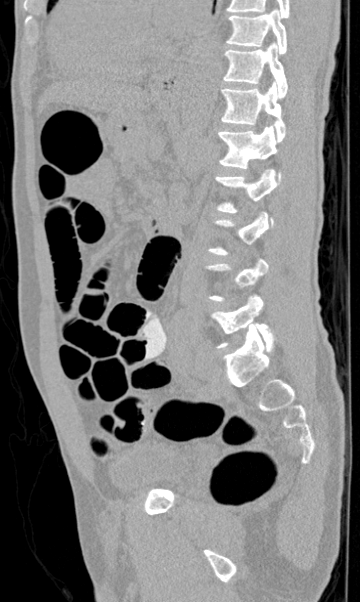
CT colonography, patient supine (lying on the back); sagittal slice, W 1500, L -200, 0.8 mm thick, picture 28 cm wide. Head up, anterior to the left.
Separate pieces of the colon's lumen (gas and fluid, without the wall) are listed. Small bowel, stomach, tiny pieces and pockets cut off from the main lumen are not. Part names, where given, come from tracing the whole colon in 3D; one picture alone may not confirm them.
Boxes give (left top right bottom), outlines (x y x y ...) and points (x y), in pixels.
The plane lies 2 cm left of the midline. The open lumen of the colon shows in 7 places.
Transverse colon at (41 111 101 173): 4.4 cm wide, gas-filled, no fluid. Sigmoid colon at (92 441 106 454): 0.9 cm wide, no fluid. Sigmoid colon at (101 416 113 431): 0.9 cm wide, gas only. Sigmoid colon at (114 398 143 441): 1.5 cm wide, filled with gas. Upper rectum or lowest sigmoid colon at (154 400 223 440): 3.0 cm wide, no fluid. Rectum at (211 452 275 504): 3.8 cm wide, gas-filled, no fluid. Upper rectum or lowest sigmoid colon at (223 417 253 443): 1.8 cm wide, gas-filled, no fluid.